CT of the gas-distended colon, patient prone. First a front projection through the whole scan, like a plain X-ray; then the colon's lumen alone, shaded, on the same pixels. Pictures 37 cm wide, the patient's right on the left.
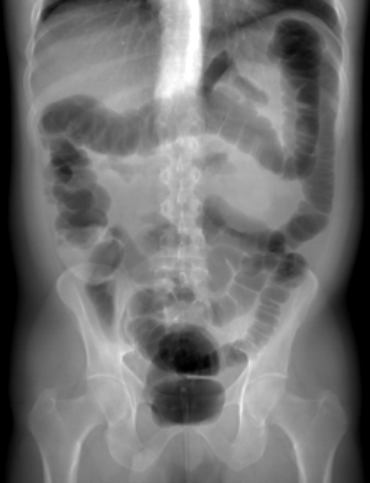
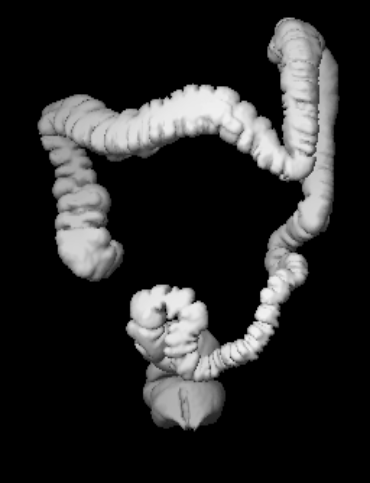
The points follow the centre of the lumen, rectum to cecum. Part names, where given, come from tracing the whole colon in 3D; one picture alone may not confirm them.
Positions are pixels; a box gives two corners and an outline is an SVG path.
Rectum: (x=166, y=421), (x=167, y=388), (x=187, y=360), (x=193, y=353).
Rectosigmoid region: (x=193, y=353), (x=191, y=346), (x=156, y=346).
Sigmoid colon: (x=156, y=346), (x=146, y=327), (x=165, y=300), (x=187, y=326), (x=182, y=361), (x=213, y=367), (x=241, y=355), (x=265, y=329), (x=279, y=292).
Sigmoid-descending junction: (x=279, y=292), (x=297, y=267), (x=281, y=271), (x=277, y=258).
Descending colon: (x=277, y=258), (x=297, y=233), (x=314, y=215), (x=319, y=182), (x=316, y=145), (x=319, y=108), (x=315, y=73), (x=301, y=57).
Splenic flexure: (x=301, y=57), (x=290, y=38), (x=304, y=62), (x=303, y=81).
Transverse colon: (x=303, y=81), (x=302, y=119), (x=299, y=158), (x=270, y=152), (x=244, y=125), (x=207, y=111), (x=170, y=119), (x=137, y=135), (x=107, y=132), (x=91, y=127).
Hepatic flexure: (x=91, y=127), (x=64, y=118), (x=55, y=130).
Ascending colon: (x=55, y=130), (x=75, y=166), (x=80, y=201).
Upper cecum or lowest ascending colon: (x=80, y=201), (x=83, y=227).
Cecum: (x=83, y=227), (x=85, y=254), (x=85, y=264).
Length along the centre, lowest rectum to cecum: 153 cm. It holds 1,680 mL of gas and 50 mL of fluid. The largest share of the fluid, 40 mL, is in the cecum. Widest in the descending colon, 4.2 cm. The splenic flexure is 22 cm and the hepatic flexure 14 cm above the iliac crests.